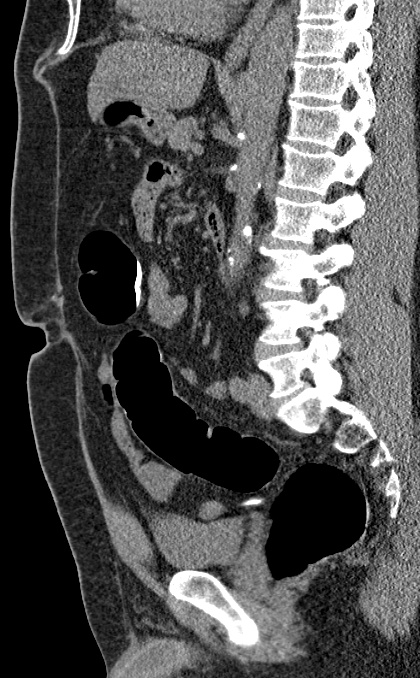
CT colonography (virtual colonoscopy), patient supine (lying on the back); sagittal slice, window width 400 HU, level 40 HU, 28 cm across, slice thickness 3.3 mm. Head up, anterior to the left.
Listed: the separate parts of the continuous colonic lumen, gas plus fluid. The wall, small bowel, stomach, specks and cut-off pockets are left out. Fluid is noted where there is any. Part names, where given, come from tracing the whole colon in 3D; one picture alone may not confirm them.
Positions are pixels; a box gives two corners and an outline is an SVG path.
The plane lies 1 cm left of the midline. The open lumen of the colon shows in 3 places.
Transverse colon at x1=80 y1=234 x2=135 y2=322: 3.0 cm wide, gas, with bright residue at its wall. Sigmoid colon near the rectum at outline M143 338L154 343L157 361L167 372L170 396L189 408L195 421L206 426L202 436L206 442L212 439L215 429H226L239 441L251 438L263 444L274 455L272 475L259 487L236 489L193 470H181L137 433L133 427L135 420L129 417L117 392L122 379L116 377L114 364L121 344Z: 3.6 cm wide. Rectum at x1=269 y1=466 x2=368 y2=576: 5.4 cm wide, a little fluid, up to 3 mm deep, fluid at x1=364 y1=502 x2=368 y2=525.